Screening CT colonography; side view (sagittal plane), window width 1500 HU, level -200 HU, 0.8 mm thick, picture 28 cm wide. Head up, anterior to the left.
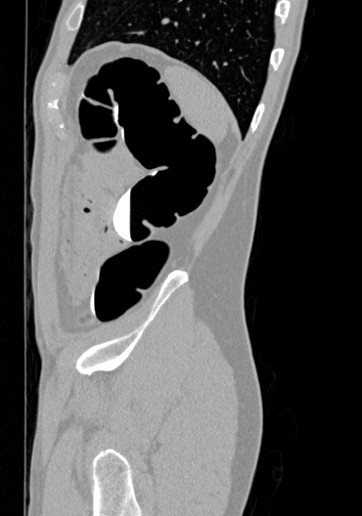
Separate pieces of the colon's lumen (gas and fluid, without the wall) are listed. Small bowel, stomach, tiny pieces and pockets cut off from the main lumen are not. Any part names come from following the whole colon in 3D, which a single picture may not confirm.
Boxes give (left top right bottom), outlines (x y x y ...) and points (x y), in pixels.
Position: prone, as the fluid layers on the front side.
The plane lies 11 cm left of the midline. 4 separate pieces of colon lumen.
1. Splenic flexure running into the transverse colon: (79 99 116 138); 2.4 cm wide; filled with gas.
2. Descending colon running into the splenic flexure: outline (124 57 140 60 158 73 155 83 165 85 167 99 173 100 179 110 172 122 177 124 182 118 195 130 190 138 204 136 212 144 215 156 214 174 201 202 185 214 175 211 175 220 167 226 154 225 143 218 141 223 149 232 137 241 127 240 116 230 116 205 129 188 169 167 147 168 130 151 124 127 114 119 119 103 110 87 106 92 111 105 85 94 88 81 104 65); 4.2 cm wide; 5% of it is fluid, contrast-tagged, about 1040 HU, up to 15 mm deep, fluid at (114 105 118 120) and (114 190 132 241).
3. Transverse colon near the splenic flexure: (94 140 115 151); 0.7 cm wide; gas-filled, no fluid.
4. Descending colon near the sigmoid colon: outline (149 241 162 242 168 248 167 257 152 283 146 288 136 287 134 289 140 298 122 313 101 320 95 309 95 291 101 267 111 257); 3.2 cm wide; gas, with bright residue at its wall.